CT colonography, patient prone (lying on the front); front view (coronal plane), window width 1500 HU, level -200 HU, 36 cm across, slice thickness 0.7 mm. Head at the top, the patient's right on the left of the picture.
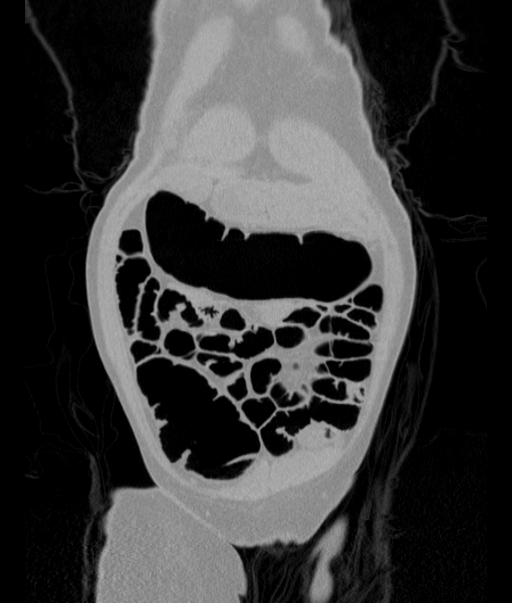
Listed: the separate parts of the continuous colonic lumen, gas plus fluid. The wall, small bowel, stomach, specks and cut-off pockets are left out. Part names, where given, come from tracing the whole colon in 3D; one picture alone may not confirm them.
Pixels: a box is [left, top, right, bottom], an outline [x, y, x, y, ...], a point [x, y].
2 separate pieces of colon lumen.
Colonic loop, on the patient's right, at outline [154, 358, 164, 358, 173, 366, 185, 366, 201, 375, 216, 391, 212, 401, 225, 397, 235, 407, 237, 420, 256, 433, 257, 451, 240, 454, 222, 465, 250, 460, 237, 475, 206, 477, 188, 468, 192, 452, 187, 447, 171, 461, 160, 437, 168, 420, 156, 417, 160, 403, 149, 403, 137, 376, 138, 366]: 4.0 cm wide, no fluid. Colonic loop, across the midline, at outline [158, 192, 171, 193, 185, 204, 197, 206, 204, 213, 205, 222, 212, 220, 223, 225, 220, 241, 230, 230, 240, 231, 245, 241, 251, 234, 288, 234, 296, 237, 300, 245, 307, 234, 331, 234, 359, 243, 369, 258, 369, 272, 356, 287, 332, 300, 302, 296, 238, 298, 192, 285, 164, 270, 152, 254, 146, 212, 149, 200]: 4.5 cm wide, filled with gas.